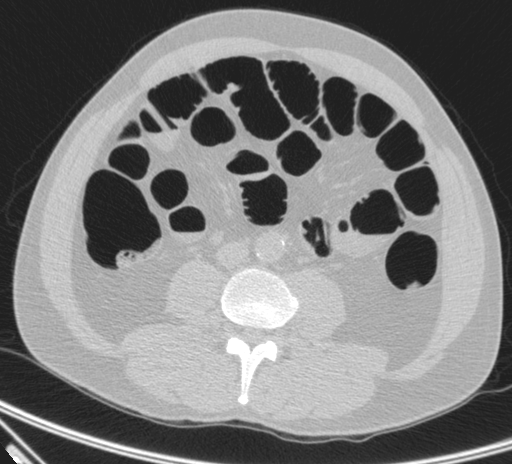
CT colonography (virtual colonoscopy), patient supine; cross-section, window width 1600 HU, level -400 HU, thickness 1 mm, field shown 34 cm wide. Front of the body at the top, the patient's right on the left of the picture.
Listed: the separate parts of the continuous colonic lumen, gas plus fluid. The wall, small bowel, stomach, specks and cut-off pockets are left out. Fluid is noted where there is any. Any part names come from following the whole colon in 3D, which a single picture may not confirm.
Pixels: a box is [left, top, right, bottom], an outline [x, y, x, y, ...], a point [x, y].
The slice lies about 3 cm above the iliac crests. Colon lumen: 2 pieces.
| Part | Side | Place | Width |
| --- | --- | --- | --- |
| ascending colon | on the patient's right | [83, 170, 159, 266] | 4.3 cm |
| descending colon | on the patient's left | [386, 232, 435, 288] | 3.1 cm |